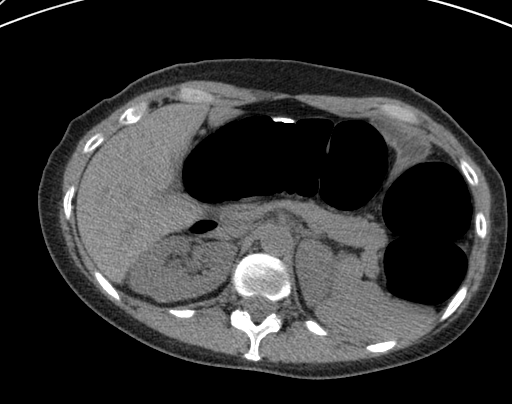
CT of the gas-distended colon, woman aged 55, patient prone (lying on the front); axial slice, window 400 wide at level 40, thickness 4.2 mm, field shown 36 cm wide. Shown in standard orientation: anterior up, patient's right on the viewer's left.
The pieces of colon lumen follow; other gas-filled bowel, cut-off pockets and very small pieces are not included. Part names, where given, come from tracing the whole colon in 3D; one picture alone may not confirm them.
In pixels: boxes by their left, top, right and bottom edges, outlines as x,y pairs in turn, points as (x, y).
Height: about 14 cm above the iliac crests. The open lumen of the colon shows in 3 places.
1. Colonic loop, across the midline: (l=185, t=117, r=385, b=208); 5.3 cm wide; a little fluid, tagged (470 HU), up to 5 mm deep, fluid at (l=274, t=118, r=293, b=124).
2. Colonic loop, on the patient's left: (l=384, t=164, r=469, b=236); 5.0 cm wide; gas only.
3. Colonic loop, on the patient's left: (l=386, t=239, r=465, b=302); 4.2 cm wide; gas only.